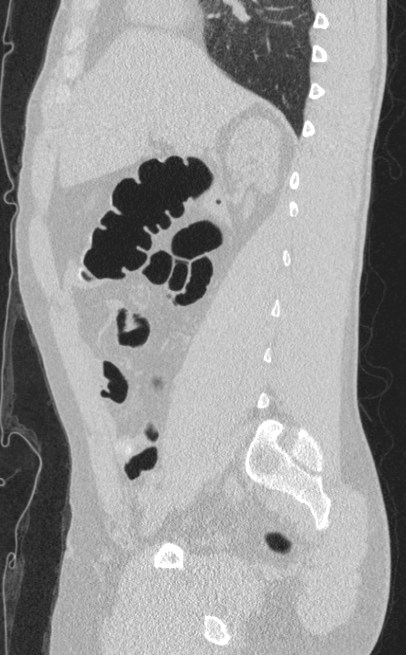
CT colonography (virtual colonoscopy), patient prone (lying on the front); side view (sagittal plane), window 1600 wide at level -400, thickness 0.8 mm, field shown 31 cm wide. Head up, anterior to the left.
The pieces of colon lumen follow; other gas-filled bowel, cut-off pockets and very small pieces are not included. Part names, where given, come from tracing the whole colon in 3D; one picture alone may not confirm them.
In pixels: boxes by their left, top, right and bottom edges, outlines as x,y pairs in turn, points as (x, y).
The plane lies 4 cm right of the midline. Colon lumen: 2 pieces.
| Part | Place | Width | Content |
| --- | --- | --- | --- |
| transverse colon running into the hepatic flexure | outline (171,157,178,157,187,167,189,158,197,159,209,172,209,184,196,196,190,195,181,202,183,211,179,216,164,210,169,221,166,228,157,222,156,232,146,224,142,226,149,235,150,246,146,249,135,245,146,256,141,265,132,270,122,266,120,277,97,277,84,259,93,247,94,232,107,229,102,223,105,215,122,214,113,203,117,185,125,179,140,184,142,164,155,159,164,164) | 3.4 cm | gas only |
| rectum | (l=267, t=534, r=287, b=550) | 0.9 cm | no fluid |